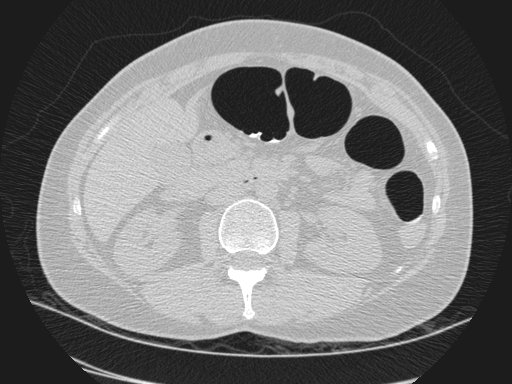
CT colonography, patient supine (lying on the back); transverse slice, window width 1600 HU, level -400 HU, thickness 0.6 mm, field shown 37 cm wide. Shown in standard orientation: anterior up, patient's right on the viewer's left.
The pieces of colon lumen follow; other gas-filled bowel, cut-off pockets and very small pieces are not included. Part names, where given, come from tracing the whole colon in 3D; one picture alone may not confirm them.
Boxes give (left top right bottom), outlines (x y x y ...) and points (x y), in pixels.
Level: about 8 cm above the top of the iliac crests. Colon lumen: 4 pieces.
Transverse colon, near the midline, at (212 67 288 142): 4.3 cm wide, under 5% fluid, contrast-tagged, about 550 HU, up to 5 mm deep, fluid at (247 131 260 137) and (269 137 278 142). Transverse colon, on the patient's left, at (285 68 350 137): 4.0 cm wide, gas-filled, no fluid. Transverse colon, on the patient's left, at (345 116 403 168): 3.6 cm wide, no fluid. Descending colon, on the patient's left, at (386 171 422 220): 2.5 cm wide, gas-filled, no fluid.
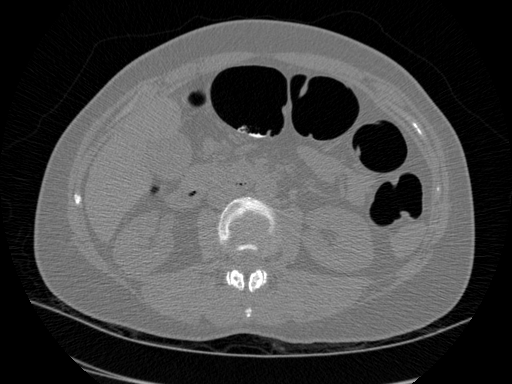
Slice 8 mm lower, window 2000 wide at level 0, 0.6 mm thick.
The open lumen of the colon shows in 5 places.
Transverse colon, on the patient's right, at (190 93 203 104): 0.8 cm wide, gas only. Transverse colon, near the midline, at (211 66 286 137): 4.3 cm wide, under 5% fluid, contrast-tagged, about 730 HU, up to 4 mm deep, fluid at (248 132 265 137). Transverse colon, on the patient's left, at (291 75 358 139): 4.0 cm wide, no fluid. Transverse colon, on the patient's left, at (353 121 406 171): 3.2 cm wide, no fluid. Descending colon, on the patient's left, at (370 174 421 224): 2.0 cm wide, filled with gas.
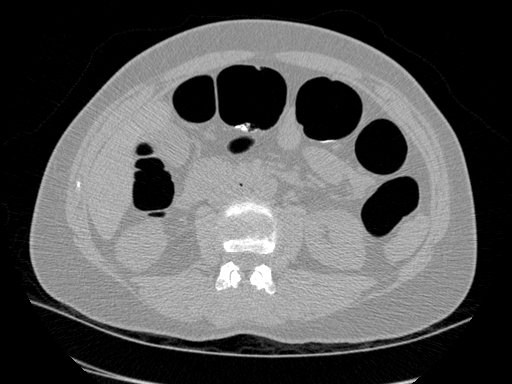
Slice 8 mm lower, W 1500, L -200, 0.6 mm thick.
Colon lumen: 7 pieces.
Hepatic flexure, on the patient's right, at (133 158 173 209): 2.8 cm wide, filled with gas. Hepatic flexure, on the patient's right, at (137 144 151 154): 0.7 cm wide, gas only. Transverse colon, on the patient's right, at (173 76 214 122): 2.9 cm wide, no fluid. Transverse colon, near the midline, at (217 65 285 128): 3.9 cm wide, gas, with bright residue at its wall. Transverse colon, on the patient's left, at (296 77 361 142): 4.2 cm wide, filled with gas. Transverse colon, on the patient's left, at (355 119 406 173): 3.6 cm wide, gas-filled, no fluid. Descending colon, on the patient's left, at outline (399 177 408 177 416 183 418 193 416 206 403 215 387 232 375 235 365 226 361 215 362 209 368 199 384 183): 2.7 cm wide, filled with gas.